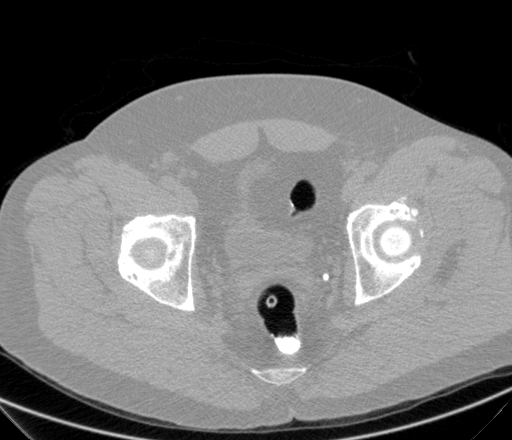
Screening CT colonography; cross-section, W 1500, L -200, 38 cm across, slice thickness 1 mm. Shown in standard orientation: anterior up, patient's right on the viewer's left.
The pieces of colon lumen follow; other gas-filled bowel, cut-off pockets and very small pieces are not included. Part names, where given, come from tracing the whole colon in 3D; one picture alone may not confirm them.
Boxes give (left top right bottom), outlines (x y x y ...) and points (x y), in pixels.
Patient supine (face up): fluid settles along the back wall.
The slice lies about 13 cm below the iliac crests. Colon lumen: 2 pieces.
1. Rectum: outline (277 287 281 287 286 290 291 296 292 308 290 312 293 318 288 321 286 319 282 321 286 323 291 323 294 321 295 330 291 334 297 340 297 348 292 353 285 353 279 349 275 341 274 334 270 331 267 326 268 324 265 322 268 321 260 311 261 306 263 304 261 303 264 304 267 309 273 309 277 305 279 302 278 297 269 289); 1.4 cm wide; 35% of it is fluid, tagged bright, near 910 HU, up to 19 mm deep, fluid at (273 328 297 353).
2. Sigmoid colon, on the patient's left: (291 182 313 209); 1.5 cm wide; filled with gas.